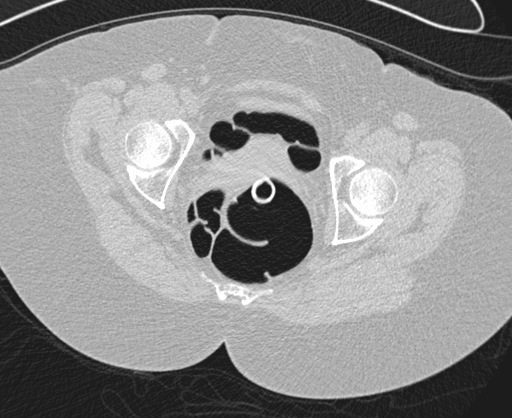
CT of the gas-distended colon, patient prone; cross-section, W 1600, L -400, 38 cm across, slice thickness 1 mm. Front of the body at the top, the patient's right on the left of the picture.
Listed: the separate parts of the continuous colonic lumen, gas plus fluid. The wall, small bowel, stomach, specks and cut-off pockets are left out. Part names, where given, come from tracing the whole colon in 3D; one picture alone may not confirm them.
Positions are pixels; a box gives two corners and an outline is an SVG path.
The slice lies about 13 cm below the iliac crests. 2 separate pieces of colon lumen.
| Part | Side | Place | Width | Content |
| --- | --- | --- | --- | --- |
| rectum near the sigmoid colon | near the midline | outline M273 180L291 190L304 206L311 229L310 247L294 266L274 275L265 270V281L243 282L229 277L212 261L216 238L224 229L250 246L263 247L269 243L266 238H246L233 229L229 207L237 204L238 198L250 188L257 204L269 203L276 193Z | 3.6 cm | gas only |
| colonic loop | near the midline | x1=256 y1=183 x2=270 y2=197 | 0.9 cm | gas-filled; some tagged residue lies along the wall |
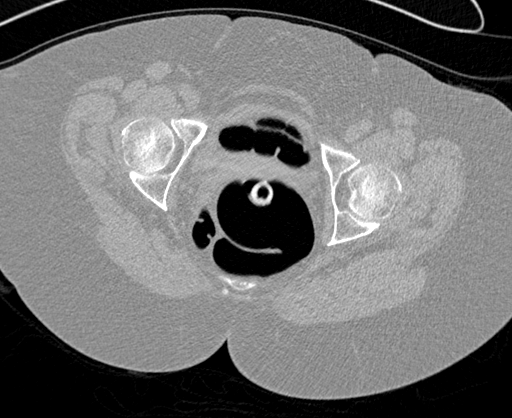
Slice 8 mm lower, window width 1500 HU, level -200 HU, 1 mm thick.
The open lumen of the colon shows in one place.
| Part | Side | Place | Width | Content |
| --- | --- | --- | --- | --- |
| rectum near the sigmoid colon | near the midline | x1=213 y1=181 x2=313 y2=275 | 3.7 cm | gas-filled; some tagged residue lies along the wall |
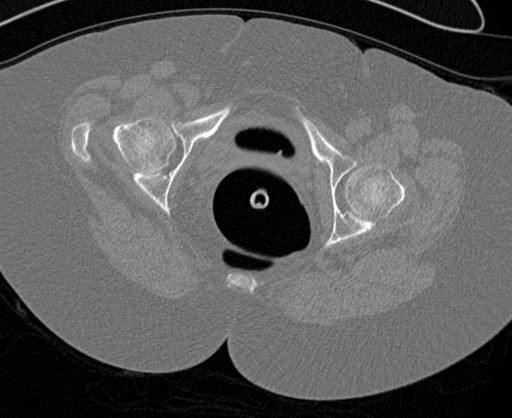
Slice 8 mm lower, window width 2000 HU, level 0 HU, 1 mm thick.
The open lumen of the colon shows in 2 places.
| Part | Side | Place | Width | Content |
| --- | --- | --- | --- | --- |
| rectum | near the midline | x1=213 y1=169 x2=309 y2=256 (without the non-lumen island at outline M262 186L267 190L270 200L269 204L263 210H256L250 206L248 199L250 194L254 190Z) | 3.9 cm | gas-filled, no fluid |
| upper rectum or lowest sigmoid colon | near the midline | outline M226 251H231L250 258L270 262V264L259 269L233 266L228 264L224 260V253Z | 1.0 cm | no fluid |